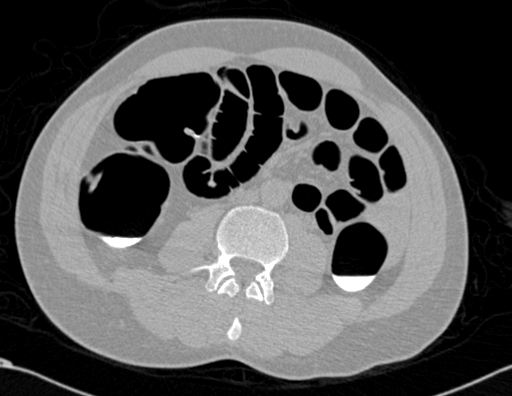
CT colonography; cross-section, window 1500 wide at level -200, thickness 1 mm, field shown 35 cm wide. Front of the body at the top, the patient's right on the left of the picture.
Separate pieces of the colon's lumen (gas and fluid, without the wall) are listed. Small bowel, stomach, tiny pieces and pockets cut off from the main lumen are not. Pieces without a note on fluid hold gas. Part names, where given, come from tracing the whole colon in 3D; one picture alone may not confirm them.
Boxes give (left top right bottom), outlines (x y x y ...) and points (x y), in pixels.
Position: supine, as the fluid layers on the back side.
The slice lies about 3 cm above the iliac crests. 3 separate pieces of colon lumen.
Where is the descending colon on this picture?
On the patient's left, (332 223 386 291), 3.4 cm wide, about 20% fluid, tagged (1030 HU), up to 13 mm deep, fluid at (333 273 375 291).
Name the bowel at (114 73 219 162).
Transverse colon, 4.0 cm wide.
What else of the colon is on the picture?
Ascending colon, on the patient's right, (79 154 168 247), 4.5 cm wide, 5% of it is fluid, tagged (1260 HU), up to 11 mm deep, fluid at (100 232 140 247).
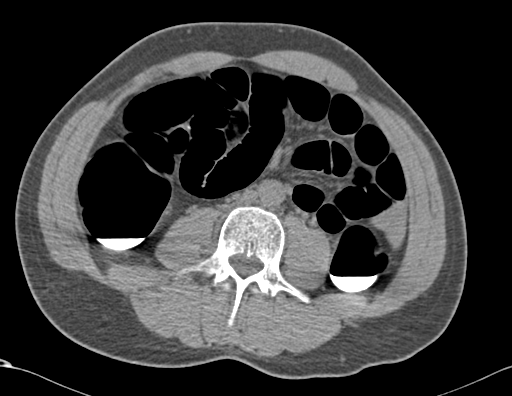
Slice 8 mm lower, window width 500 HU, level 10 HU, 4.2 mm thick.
5 separate pieces of colon lumen.
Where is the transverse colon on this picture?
On the patient's right, (125 79 201 129), 2.8 cm wide; on the patient's right, (170 129 186 150), 1.1 cm wide.
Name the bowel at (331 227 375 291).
Descending colon, 2.8 cm wide, about 25% fluid, tagged bright, near 1120 HU, up to 13 mm deep, fluid at (331 273 375 291).
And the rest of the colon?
Ascending colon, on the patient's right, (80 144 169 249), 4.8 cm wide, 5% of it is fluid, tagged bright, near 1500 HU, up to 9 mm deep, fluid at (98 236 142 249).
Upper cecum or lowest ascending colon, on the patient's right, outline (132 135 156 135 160 137 164 141 171 157 171 169 168 171 150 162 129 142 127 138), 1.7 cm wide.
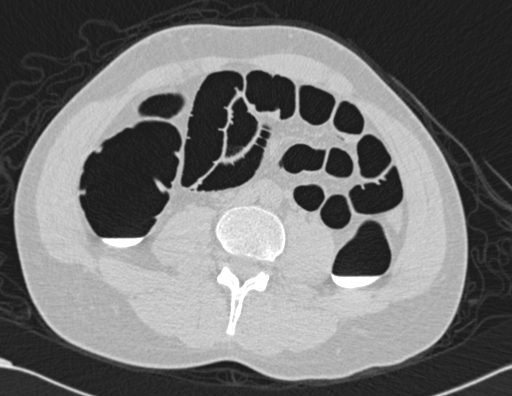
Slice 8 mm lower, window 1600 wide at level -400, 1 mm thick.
Colon lumen: 3 pieces.
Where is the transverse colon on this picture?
On the patient's right, (139 94 182 117), 1.5 cm wide.
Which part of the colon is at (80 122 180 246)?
Ascending colon near the cecum, 4.9 cm wide, fluid fills about 5%, tagged (1360 HU), up to 7 mm deep, fluid at (102 236 141 246).
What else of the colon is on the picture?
Descending colon near the sigmoid colon, on the patient's left, (332 221 390 287), 3.1 cm wide, fluid fills about 20%, tagged bright, near 1060 HU, up to 10 mm deep, fluid at (332 273 379 287).